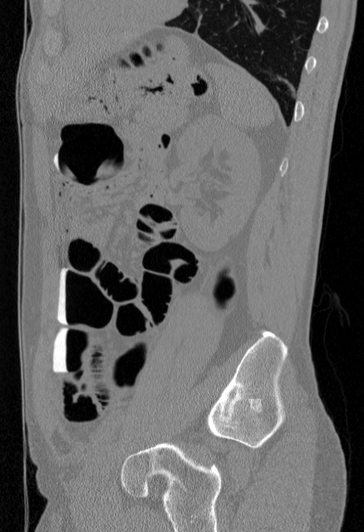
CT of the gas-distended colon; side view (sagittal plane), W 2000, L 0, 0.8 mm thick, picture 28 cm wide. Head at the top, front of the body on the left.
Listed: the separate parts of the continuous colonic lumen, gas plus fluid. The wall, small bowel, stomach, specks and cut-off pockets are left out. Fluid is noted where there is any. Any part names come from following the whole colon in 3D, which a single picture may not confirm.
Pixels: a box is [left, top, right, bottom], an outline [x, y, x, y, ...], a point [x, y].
Position: prone, as the fluid layers on the front side.
The plane lies 5 cm left of the midline. The open lumen of the colon shows in 5 places.
| Part | Place | Width | Content |
| --- | --- | --- | --- |
| colon | [53, 328, 86, 371] | 2.2 cm | 45% of it is fluid, tagged bright, near 980 HU, up to 12 mm deep, fluid at [53, 328, 68, 371] |
| colon | [54, 124, 122, 184] | 3.5 cm | under 5% fluid, tagged (590 HU), up to 6 mm deep, fluid at [54, 153, 61, 170] |
| colon | [57, 269, 112, 327] | 3.4 cm | about 20% fluid, tagged bright, near 850 HU, up to 11 mm deep, fluid at [57, 269, 70, 325] |
| colon | [115, 346, 143, 385] | 1.8 cm | gas |
| colon | [215, 277, 233, 302] | 1.3 cm | gas |